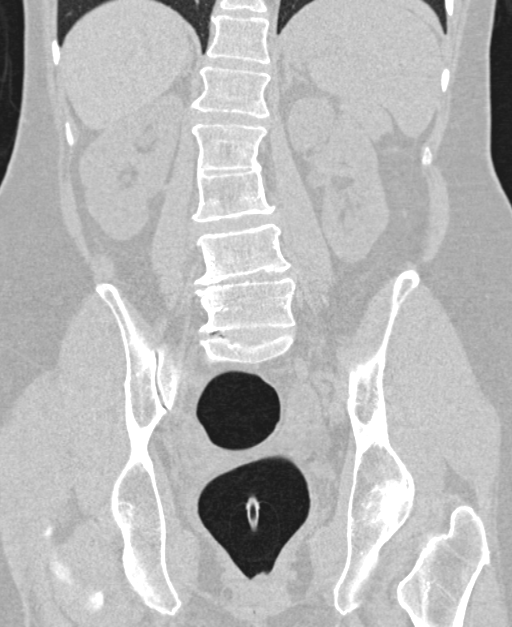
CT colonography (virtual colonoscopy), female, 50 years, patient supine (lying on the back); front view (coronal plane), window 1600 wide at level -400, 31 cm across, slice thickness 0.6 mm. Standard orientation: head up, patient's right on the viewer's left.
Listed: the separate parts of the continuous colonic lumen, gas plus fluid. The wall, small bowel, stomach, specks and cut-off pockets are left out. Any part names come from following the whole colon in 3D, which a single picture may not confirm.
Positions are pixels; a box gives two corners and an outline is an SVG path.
Colon lumen: 2 pieces.
1. Loop of colon, near the midline: x1=197 y1=373 x2=279 y2=449; 4.6 cm wide; gas only.
2. Loop of colon, near the midline: outline M267 459L288 461L297 469L305 482L308 507L306 517L282 545L271 569L261 570L250 578L205 526L199 514V501L215 478Z (less an island that is not lumen, at outline M251 493H254L258 500L261 502L259 510V522L257 527L258 528L256 532H252L250 530L246 518V511L244 509V503Z); 3.0 cm wide; no fluid.